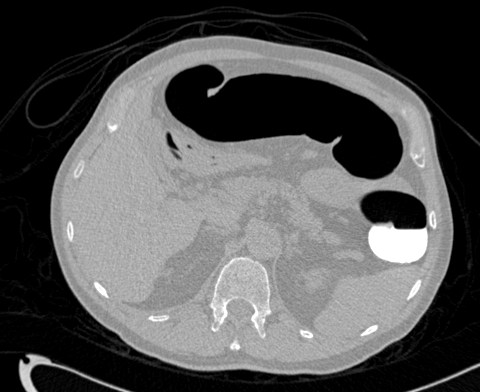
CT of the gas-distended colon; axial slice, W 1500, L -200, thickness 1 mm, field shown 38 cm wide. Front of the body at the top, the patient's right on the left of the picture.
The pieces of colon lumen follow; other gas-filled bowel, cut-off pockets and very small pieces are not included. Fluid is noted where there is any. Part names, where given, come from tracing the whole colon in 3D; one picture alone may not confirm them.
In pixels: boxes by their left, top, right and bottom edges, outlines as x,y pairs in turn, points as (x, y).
The fluid lies against the back wall of the bowel, so the patient is supine (lying on the back).
Level: about 12 cm above the top of the iliac crests. Colon lumen: 2 pieces.
1. Colon, across the midline: outline (201,65,215,68,223,77,218,85,206,89,208,98,229,80,255,74,317,80,363,97,395,125,401,142,400,158,390,172,370,178,351,173,335,158,333,148,341,134,328,142,304,132,225,141,204,137,179,120,166,102,171,80); 4.9 cm wide.
2. Colon, on the patient's left: (l=361, t=191, r=426, b=262); 4.3 cm wide; fluid fills about 50%, tagged (1010 HU), up to 32 mm deep, fluid at (l=372, t=222, r=426, b=262).